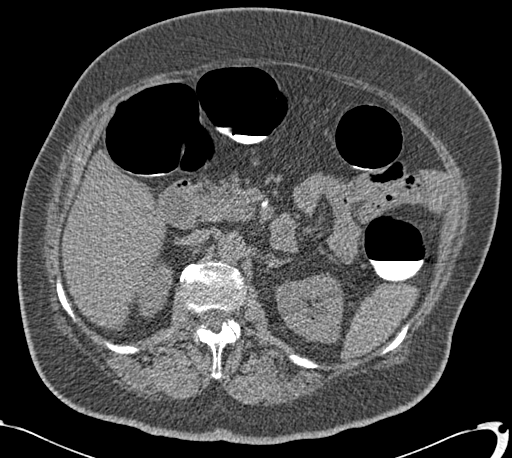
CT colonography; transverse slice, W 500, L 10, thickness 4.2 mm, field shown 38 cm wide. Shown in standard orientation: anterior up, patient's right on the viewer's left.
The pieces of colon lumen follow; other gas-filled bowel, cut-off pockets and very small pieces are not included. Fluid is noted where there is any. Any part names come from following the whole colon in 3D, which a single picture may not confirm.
Positions are pixels; a box gives two corners and an outline is an SVG path.
The fluid lies against the posterior wall of the bowel, so the patient is supine (face up).
Level: about 9 cm above the top of the iliac crests. Colon lumen: 5 pieces.
1. Colon, on the patient's right: x1=107 y1=84 x2=210 y2=176; 5.2 cm wide.
2. Colon, near the midline: x1=198 y1=69 x2=275 y2=142; 4.3 cm wide; fluid fills about 5%, tagged (1040 HU), up to 7 mm deep, fluid at x1=218 y1=125 x2=228 y2=132 and x1=232 y1=133 x2=265 y2=142.
3. Colon, on the patient's left: x1=275 y1=99 x2=284 y2=122; 0.4 cm wide.
4. Colon, on the patient's left: x1=337 y1=106 x2=400 y2=167; 4.4 cm wide.
5. Colon, on the patient's left: x1=366 y1=220 x2=422 y2=279; 3.7 cm wide; 30% of it is fluid, tagged bright, near 920 HU, up to 16 mm deep, fluid at x1=371 y1=258 x2=421 y2=279.